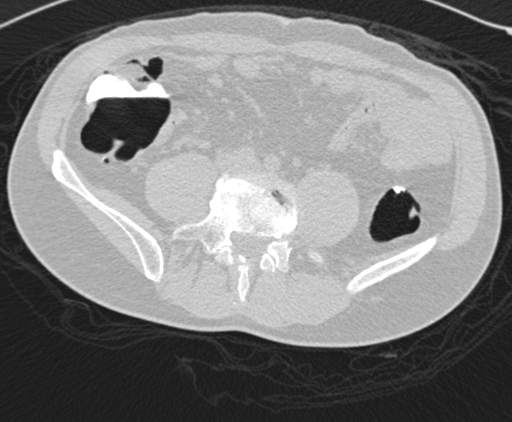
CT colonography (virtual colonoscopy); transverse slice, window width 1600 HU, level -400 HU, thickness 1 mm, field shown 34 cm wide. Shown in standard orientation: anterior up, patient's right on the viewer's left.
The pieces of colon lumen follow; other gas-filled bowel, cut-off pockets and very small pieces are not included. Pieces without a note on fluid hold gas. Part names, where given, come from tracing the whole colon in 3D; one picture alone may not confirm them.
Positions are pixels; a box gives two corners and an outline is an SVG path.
Position: prone (face down), as the fluid layers on the anterior side.
The slice lies about 2 cm below the iliac crests. 2 separate pieces of colon lumen.
1. Cecum, on the patient's right: x1=81 y1=75 x2=169 y2=159; 3.4 cm wide; about 25% fluid, contrast-tagged, about 1100 HU, up to 17 mm deep, fluid at x1=89 y1=75 x2=167 y2=100.
2. Sigmoid-descending junction, on the patient's left: x1=371 y1=189 x2=419 y2=240; 2.2 cm wide; gas, with bright residue at its wall.